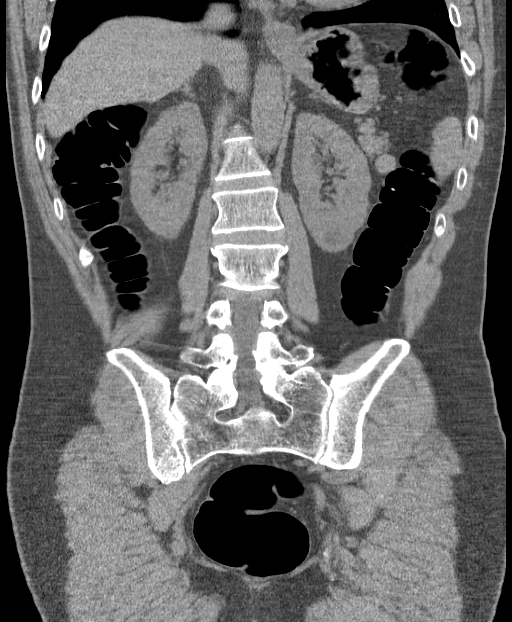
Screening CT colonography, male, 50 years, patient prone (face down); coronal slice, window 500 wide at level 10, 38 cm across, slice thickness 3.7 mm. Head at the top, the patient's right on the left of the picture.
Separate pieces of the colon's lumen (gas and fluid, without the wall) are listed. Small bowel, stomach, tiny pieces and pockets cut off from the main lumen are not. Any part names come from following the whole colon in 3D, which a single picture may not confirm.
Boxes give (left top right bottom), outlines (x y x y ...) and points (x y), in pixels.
Colon lumen: 8 pieces.
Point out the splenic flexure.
On the patient's left, outline (414 34 417 34 425 41 423 43 424 46 429 43 438 45 442 54 441 59 443 61 443 65 440 67 427 67 421 69 420 70 423 72 419 74 425 79 422 78 419 80 421 81 416 83 407 78 412 77 408 76 411 70 409 65 412 65 414 61 404 57 410 50 410 40 415 36), 1.7 cm wide, gas only.
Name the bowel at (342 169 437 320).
Descending colon, 3.4 cm wide, filled with gas.
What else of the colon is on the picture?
Right colic (hepatic) flexure running into the cecum-ascending junction, on the patient's right, outline (117 107 138 109 142 121 132 134 134 143 124 137 127 160 118 151 121 165 98 164 117 176 102 182 118 186 109 197 115 219 89 229 84 223 97 218 79 217 77 211 105 199 72 205 63 189 83 182 59 183 53 170 61 160 61 143 75 137 80 124 94 127 93 112 123 132 105 112), 2.9 cm wide, gas-filled, no fluid.
Cecum, on the patient's right, outline (110 227 120 227 124 230 132 237 130 243 137 245 137 249 133 252 124 254 123 256 111 259 106 258 103 252 111 250 117 245 107 244 98 246 93 242 92 238), 1.3 cm wide, filled with gas.
Cecum, on the patient's right, (111 255 144 280), 1.4 cm wide, gas-filled, no fluid.
Cecum, on the patient's right, (120 279 143 291), 0.7 cm wide, gas only.
Rectum near the sigmoid colon, across the midline, (195 467 307 575), 4.3 cm wide, gas only.
Descending colon, on the patient's left, (402 153 423 169), 1.1 cm wide, filled with gas.